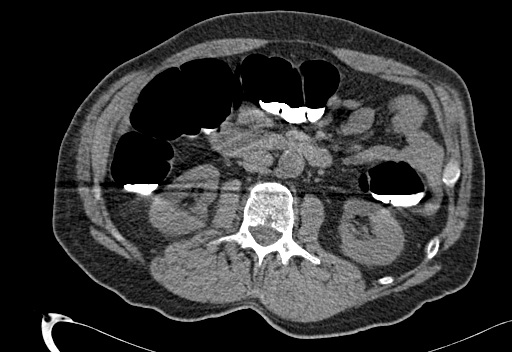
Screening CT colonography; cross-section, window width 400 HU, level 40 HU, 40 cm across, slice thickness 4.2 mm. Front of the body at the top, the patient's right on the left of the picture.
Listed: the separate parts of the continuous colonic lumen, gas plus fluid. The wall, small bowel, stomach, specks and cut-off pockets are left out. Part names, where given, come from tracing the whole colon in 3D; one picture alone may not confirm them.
Pixels: a box is [left, top, right, bottom], an outline [x, y, x, y, ...], a point [x, y].
The fluid lies against the back wall of the bowel, so the patient is supine.
Level: about 5 cm above the iliac crests. 5 separate pieces of colon lumen.
1. Ascending colon, on the patient's right: [112, 133, 171, 192]; 3.4 cm wide; about 10% fluid, tagged bright, near 1710 HU, up to 9 mm deep, fluid at [124, 181, 156, 192].
2. Ascending colon near the cecum, on the patient's right: [131, 60, 231, 137]; 4.7 cm wide; no fluid.
3. Cecum-ascending junction, near the midline: [235, 82, 240, 103]; 0.4 cm wide; filled with gas.
4. Transverse colon, near the midline: outline [251, 56, 261, 56, 267, 62, 273, 58, 281, 59, 289, 65, 290, 74, 294, 71, 299, 80, 302, 108, 307, 107, 305, 79, 308, 71, 303, 66, 311, 62, 331, 66, 338, 79, 334, 90, 325, 99, 322, 113, 310, 120, 304, 111, 302, 120, 291, 122, 284, 118, 281, 109, 274, 113, 264, 108, 260, 98, 251, 94, 244, 83, 242, 66]; 3.2 cm wide; fluid fills about 20%, contrast-tagged, about 2300 HU, fluid at [260, 99, 322, 122].
5. Descending colon, on the patient's left: [372, 163, 422, 204]; 2.8 cm wide; fluid fills about 30%, tagged bright, near 1140 HU, up to 12 mm deep, fluid at [373, 190, 422, 204].